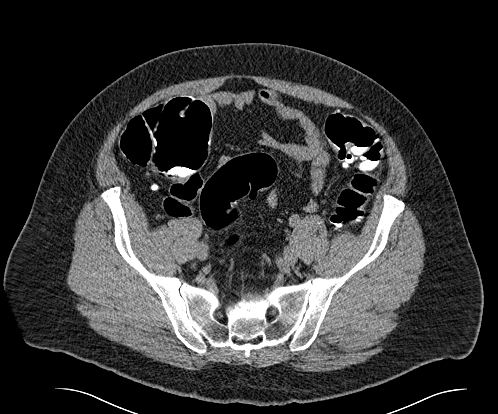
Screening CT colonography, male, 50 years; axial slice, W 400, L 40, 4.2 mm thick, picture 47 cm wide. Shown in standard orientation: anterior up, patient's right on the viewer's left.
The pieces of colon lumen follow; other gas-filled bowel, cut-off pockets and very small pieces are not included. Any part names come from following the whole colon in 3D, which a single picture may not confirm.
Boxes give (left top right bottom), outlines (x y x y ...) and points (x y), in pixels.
The fluid lies against the posterior wall of the bowel, so the patient is supine (face up).
The slice lies about 7 cm below the iliac crests. The open lumen of the colon shows in 7 places.
| Part | Side | Place | Width | Content |
| --- | --- | --- | --- | --- |
| loop of colon | on the patient's right | (121 116 150 164) | 2.6 cm | gas-filled; some tagged residue lies along the wall |
| loop of colon | on the patient's right | (144 110 154 126) | 0.8 cm | gas-filled, no fluid |
| loop of colon | on the patient's right | (156 98 210 176) | 4.5 cm | 5% of it is fluid, tagged (570 HU), up to 11 mm deep, fluid at (164 165 193 176) |
| loop of colon | near the midline | outline (258 153 273 161 275 175 272 181 258 187 251 196 253 185 248 178 246 193 227 200 224 214 227 218 232 213 230 220 218 227 209 225 203 218 201 208 201 196 207 183 232 160) | 3.1 cm | gas-filled, no fluid |
| loop of colon | on the patient's left | outline (336 114 346 120 348 118 355 120 363 129 370 128 373 131 372 140 366 145 366 149 361 155 365 157 373 147 378 145 379 148 376 152 378 162 374 167 370 169 364 168 363 159 352 152 351 144 354 143 352 139 340 144 344 148 345 164 344 158 339 157 341 148 327 134 326 127 328 118) | 2.3 cm | 20% of it is fluid, tagged bright, near 780 HU, fluid at (351 142 378 169) |
| loop of colon | on the patient's left | outline (348 190 362 197 362 201 352 209 355 212 360 212 360 214 356 213 346 220 341 219 338 222 331 220 332 216 336 217 339 215 339 208 344 210 347 210 349 208 346 205 338 202 341 195) | 1.5 cm | gas, with bright residue at its wall |
| loop of colon | on the patient's left | (352 175 372 191) | 1.3 cm | no fluid |